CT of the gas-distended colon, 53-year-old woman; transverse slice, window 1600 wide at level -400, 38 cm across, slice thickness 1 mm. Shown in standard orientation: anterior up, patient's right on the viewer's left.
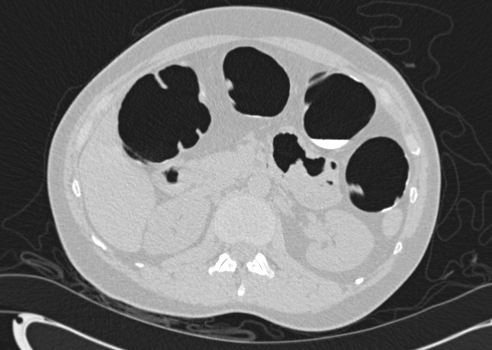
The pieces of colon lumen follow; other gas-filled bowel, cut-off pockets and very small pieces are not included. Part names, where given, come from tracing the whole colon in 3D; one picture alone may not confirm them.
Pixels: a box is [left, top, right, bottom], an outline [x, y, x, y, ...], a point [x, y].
Position: supine, as the fluid layers on the back side.
Level: about 11 cm above the top of the iliac crests. 4 separate pieces of colon lumen.
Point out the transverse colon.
Near the midline, [223, 47, 289, 116], 4.3 cm wide, gas only; on the patient's left, [304, 74, 374, 147], 4.6 cm wide, fluid fills about 5%, tagged bright, near 690 HU, up to 8 mm deep, fluid at [311, 138, 347, 147].
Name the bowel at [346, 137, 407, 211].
Descending colon, 4.2 cm wide, gas, with bright residue at its wall.
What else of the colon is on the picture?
Ascending colon near the right colic (hepatic) flexure, on the patient's right, [119, 65, 210, 161], 5.2 cm wide, no fluid.